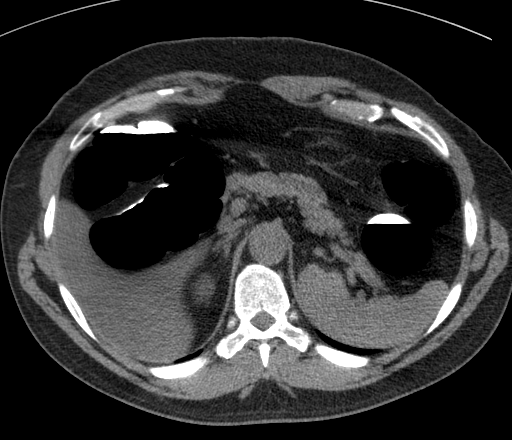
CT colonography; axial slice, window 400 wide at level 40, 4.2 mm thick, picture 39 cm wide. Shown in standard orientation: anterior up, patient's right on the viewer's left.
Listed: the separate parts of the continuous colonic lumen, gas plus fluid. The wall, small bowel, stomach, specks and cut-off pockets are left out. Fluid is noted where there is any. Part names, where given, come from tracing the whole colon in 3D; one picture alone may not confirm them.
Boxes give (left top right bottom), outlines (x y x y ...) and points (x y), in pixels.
Position: prone, as the fluid layers on the front side.
The slice lies about 18 cm above the iliac crests. 3 separate pieces of colon lumen.
1. Colon, on the patient's right: outline (151 119 163 120 176 135 201 147 215 161 222 180 221 191 215 198 220 207 216 218 198 231 191 242 166 248 144 263 121 265 99 251 92 236 94 227 105 220 122 218 154 190 164 189 162 185 173 186 175 182 165 175 189 154 172 157 163 170 161 167 144 178 129 177 122 170 122 189 91 207 82 205 76 196 78 164 83 153 98 147 95 140 105 127 136 127); 4.6 cm wide; about 5% fluid, tagged (850 HU), up to 14 mm deep, fluid at (100 119 175 136).
2. Colon, on the patient's left: (363 214 429 272); 4.0 cm wide; 15% of it is fluid, tagged (1110 HU), up to 10 mm deep, fluid at (368 214 408 226).
3. Colon, on the patient's left: (388 164 453 224); 3.2 cm wide.